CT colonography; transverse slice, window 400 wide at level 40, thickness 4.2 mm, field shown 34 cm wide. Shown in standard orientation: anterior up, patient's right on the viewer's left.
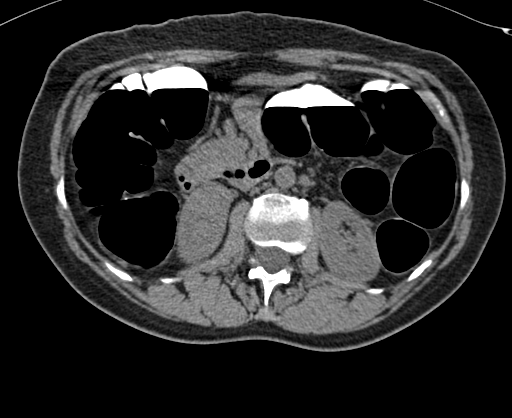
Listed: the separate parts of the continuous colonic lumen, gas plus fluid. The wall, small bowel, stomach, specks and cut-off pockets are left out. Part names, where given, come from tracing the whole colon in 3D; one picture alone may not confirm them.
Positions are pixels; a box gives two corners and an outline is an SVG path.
Patient prone (face down): fluid settles along the anterior wall.
Height: about 9 cm above the iliac crests. The open lumen of the colon shows in 8 places.
1. Colon, on the patient's right: outline M175 67L192 69L205 82V109L193 120L198 128L187 137L175 136L159 113L154 93L145 91L157 124L170 138L166 145H156L140 132H126L129 138L153 150V162L137 163L150 170L149 184L134 191L123 188L109 201L89 204L82 192L101 187L83 186L77 175L80 171H98L99 167H80L74 146L95 104L131 74L147 75Z; 3.4 cm wide; 15% of it is fluid, contrast-tagged, about 770 HU, up to 18 mm deep, fluid at x1=110 y1=67 x2=206 y2=93.
2. Colon, on the patient's right: x1=100 y1=194 x2=175 y2=262; 4.1 cm wide; gas-filled, no fluid.
3. Colon, on the patient's left: x1=264 y1=85 x2=368 y2=155; 3.3 cm wide; about 25% fluid, tagged bright, near 750 HU, up to 16 mm deep, fluid at x1=266 y1=85 x2=353 y2=109.
4. Colon, on the patient's left: x1=343 y1=169 x2=387 y2=212; 2.6 cm wide; gas only.
5. Colon, on the patient's left: outline M375 81L404 85L419 99L433 119L429 129L431 140L426 146L412 152H401L386 142L375 116H387V93L381 92L375 104L369 103L364 96V86Z; 3.0 cm wide; fluid fills about 15%, contrast-tagged, about 640 HU, up to 10 mm deep, fluid at x1=363 y1=81 x2=409 y2=95.
6. Colon, on the patient's left: x1=367 y1=139 x2=378 y2=152; 0.7 cm wide; no fluid.
7. Colon, on the patient's left: x1=378 y1=221 x2=426 y2=270; 2.9 cm wide; filled with gas.
8. Colon, on the patient's left: x1=394 y1=150 x2=454 y2=226; 3.9 cm wide; gas only.